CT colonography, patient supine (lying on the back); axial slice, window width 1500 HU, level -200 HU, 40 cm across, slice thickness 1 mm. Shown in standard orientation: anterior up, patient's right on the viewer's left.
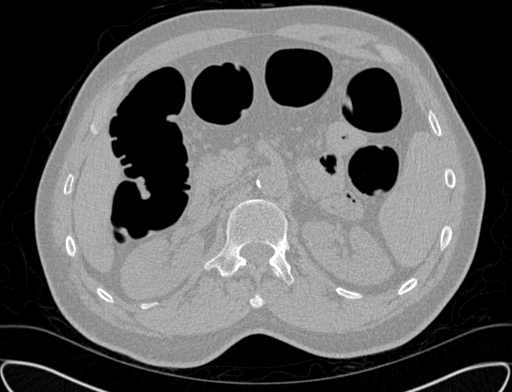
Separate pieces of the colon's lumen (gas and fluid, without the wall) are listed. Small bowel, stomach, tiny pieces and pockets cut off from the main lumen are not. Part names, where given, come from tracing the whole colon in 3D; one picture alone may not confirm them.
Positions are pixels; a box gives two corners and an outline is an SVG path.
Level: about 12 cm above the iliac crests. Colon lumen: 5 pieces.
1. Stretch from the transverse colon to the ascending colon, on the patient's right: x1=110 y1=67 x2=189 y2=237; 4.4 cm wide; gas-filled, no fluid.
2. Transverse colon, on the patient's right: x1=192 y1=63 x2=252 y2=124; 4.2 cm wide; gas-filled, no fluid.
3. Transverse colon, on the patient's left: x1=266 y1=49 x2=331 y2=106; 4.5 cm wide; gas-filled, no fluid.
4. Transverse colon, on the patient's left: x1=343 y1=68 x2=400 y2=131; 3.7 cm wide; no fluid.
5. Descending colon, on the patient's left: x1=349 y1=146 x2=397 y2=194; 3.3 cm wide; gas only.
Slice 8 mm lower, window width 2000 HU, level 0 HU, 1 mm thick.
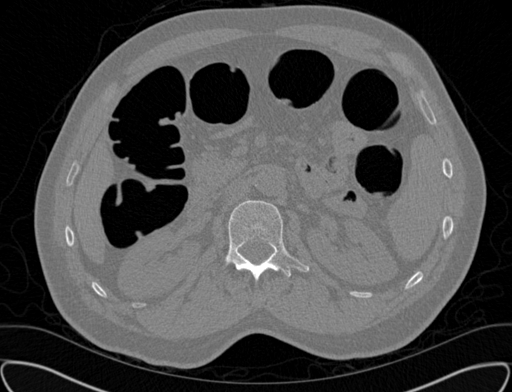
Colon lumen: 6 pieces.
1. Hepatic flexure running into the ascending colon, on the patient's right: outline M129 179L139 182L146 192L157 185H181L185 187L187 197L172 220L145 234L136 229V240L118 247L110 242L105 232L101 204L106 191L115 185L114 205L119 206L123 201L122 183Z; 3.1 cm wide; gas-filled, no fluid.
2. Transverse colon running into the hepatic flexure, on the patient's right: x1=109 y1=66 x2=185 y2=178; 3.6 cm wide; gas-filled, no fluid.
3. Transverse colon, on the patient's right: x1=190 y1=63 x2=248 y2=123; 4.2 cm wide; gas-filled, no fluid.
4. Transverse colon, on the patient's left: x1=269 y1=50 x2=333 y2=107; 4.1 cm wide; filled with gas.
5. Transverse colon, on the patient's left: x1=342 y1=69 x2=397 y2=129; 4.0 cm wide; gas-filled, no fluid.
6. Descending colon, on the patient's left: x1=356 y1=146 x2=401 y2=194; 3.3 cm wide; no fluid.
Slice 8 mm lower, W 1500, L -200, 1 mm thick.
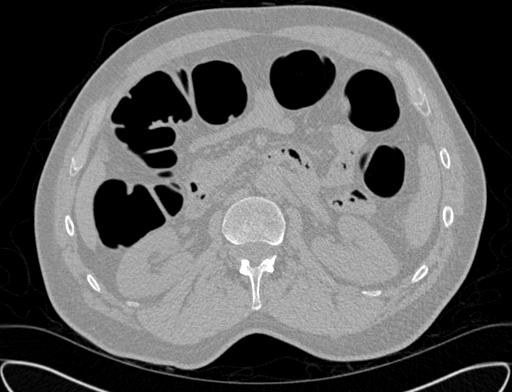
The open lumen of the colon shows in 7 places.
1. Ascending colon near the hepatic flexure, on the patient's right: x1=94 y1=180 x2=164 y2=247; 3.9 cm wide; no fluid.
2. Transverse colon running into the hepatic flexure, on the patient's right: outline M157 71L170 78L191 113L186 120L179 118L175 122L170 114L167 121L159 118L147 126L149 130L167 127L174 133L171 144L143 152L172 151L176 159L167 167L150 166L117 136L116 129L125 125L112 120L119 102L124 97L132 98L130 90Z; 3.5 cm wide; no fluid.
3. Hepatic flexure running into the ascending colon, on the patient's right: outline M161 185L179 194L182 198L180 208L173 215L168 212L155 190L156 186Z; 1.5 cm wide; gas only.
4. Transverse colon, on the patient's right: x1=192 y1=61 x2=246 y2=123; 3.9 cm wide; filled with gas.
5. Transverse colon, on the patient's left: x1=270 y1=50 x2=334 y2=108; 4.2 cm wide; filled with gas.
6. Transverse colon, on the patient's left: x1=345 y1=70 x2=398 y2=130; 3.6 cm wide; filled with gas.
7. Descending colon, on the patient's left: x1=365 y1=146 x2=403 y2=196; 2.9 cm wide; gas only.